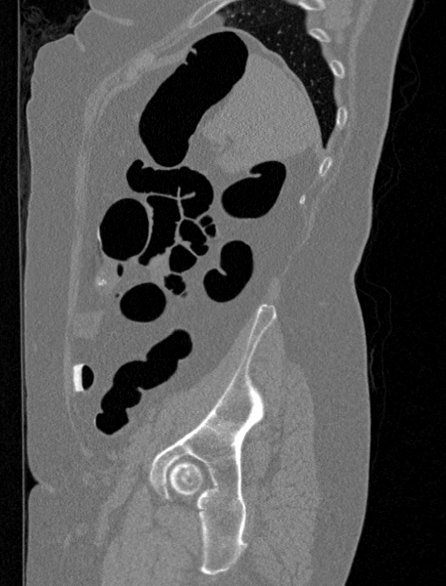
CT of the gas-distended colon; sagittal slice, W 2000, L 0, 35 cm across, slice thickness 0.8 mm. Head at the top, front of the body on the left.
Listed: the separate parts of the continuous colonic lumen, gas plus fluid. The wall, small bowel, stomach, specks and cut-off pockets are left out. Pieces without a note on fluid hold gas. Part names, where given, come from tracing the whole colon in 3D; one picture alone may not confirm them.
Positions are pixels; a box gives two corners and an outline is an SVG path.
Position: prone (lying on the front), as the fluid layers on the anterior side.
The plane lies 9 cm left of the midline. The open lumen of the colon shows in 7 places.
1. Colon: x1=73 y1=364 x2=92 y2=390; 1.5 cm wide; 60% of it is fluid, contrast-tagged, about 820 HU, up to 9 mm deep, fluid at x1=73 y1=364 x2=84 y2=390.
2. Colon: outline M175 331H184L191 346L188 353L176 361L174 371L152 387L138 385L135 388L140 393L139 400L124 409L127 421L119 428L111 433L99 428L97 415L104 412L102 400L113 386L118 370L131 362H146L152 347Z; 2.3 cm wide.
3. Colon: x1=97 y1=199 x2=147 y2=259; 3.7 cm wide; under 5% fluid, tagged (240 HU), up to 5 mm deep, fluid at x1=97 y1=232 x2=102 y2=245.
4. Colon: x1=120 y1=283 x2=165 y2=321; 2.9 cm wide.
5. Colon: outline M223 32L234 33L244 44V70L230 89L201 115L187 138L181 161L162 165L155 161L140 134L142 114L159 87L181 65H188L189 52L197 53L193 45Z; 4.2 cm wide.
6. Colon: outline M233 241H240L249 247L252 261L251 273L243 287L232 298L223 301L215 300L208 294L204 279L208 271L212 269H216L222 276L227 275L221 266V252L225 245Z; 2.5 cm wide.
7. Colon: outline M271 161L282 164L285 174L278 194L269 209L255 217H240L229 213L222 202L223 194L228 187L245 178L261 176L260 172H251L252 168Z; 3.1 cm wide.